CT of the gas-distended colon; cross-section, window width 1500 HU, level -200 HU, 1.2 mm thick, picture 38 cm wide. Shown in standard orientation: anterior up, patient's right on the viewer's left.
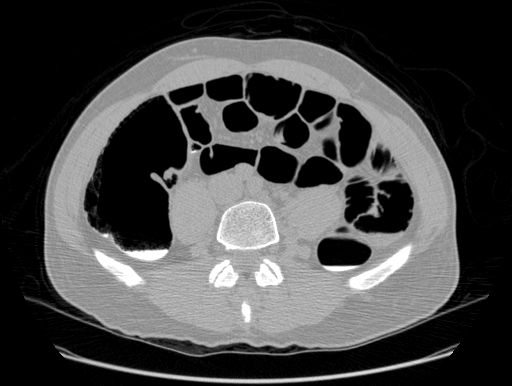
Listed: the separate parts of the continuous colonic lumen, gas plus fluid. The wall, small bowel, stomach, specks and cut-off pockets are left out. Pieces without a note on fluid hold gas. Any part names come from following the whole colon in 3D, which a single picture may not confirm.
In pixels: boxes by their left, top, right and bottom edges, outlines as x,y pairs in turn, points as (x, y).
Patient supine (lying on the back): fluid settles along the posterior wall.
Height: at the iliac crests. 2 separate pieces of colon lumen.
Cecum near the ascending colon, on the patient's right, at outline (159,96,180,124,186,140,185,160,179,168,166,168,162,177,155,171,149,173,167,194,171,238,163,255,142,259,126,253,127,248,133,251,135,247,121,244,116,238,120,236,109,226,106,229,107,223,99,229,97,223,96,227,91,224,89,213,96,216,97,205,92,207,93,212,85,209,86,191,89,183,94,186,98,159,120,123,140,105): 4.7 cm wide, under 5% fluid, contrast-tagged, about 790 HU, up to 10 mm deep, fluid at (l=125, t=247, r=167, b=259). Junction of the sigmoid and descending colon, on the patient's left, at (l=318, t=239, r=370, b=270): 2.2 cm wide, 10% of it is fluid, tagged (740 HU), up to 4 mm deep, fluid at (l=325, t=265, r=354, b=270).